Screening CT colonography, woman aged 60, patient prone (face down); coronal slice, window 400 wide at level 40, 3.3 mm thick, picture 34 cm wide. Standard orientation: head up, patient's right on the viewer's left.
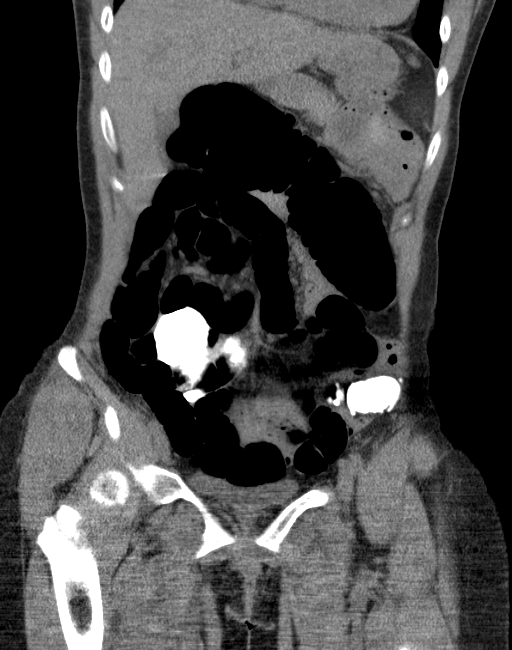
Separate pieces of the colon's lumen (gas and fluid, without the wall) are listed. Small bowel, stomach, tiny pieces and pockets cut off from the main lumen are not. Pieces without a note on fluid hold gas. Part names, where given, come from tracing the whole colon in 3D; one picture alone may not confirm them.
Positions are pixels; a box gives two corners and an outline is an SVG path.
3 separate pieces of colon lumen.
1. Loop of colon, on the patient's right: x1=155 y1=309 x2=207 y2=364; 3.3 cm wide; filled with fluid, tagged bright, near 2300 HU.
2. Loop of colon, across the midline: outline M219 85L241 87L281 114L289 127L284 142L294 132L297 144L310 141L314 149L303 168L322 150L336 170L323 184L330 186L328 193L343 178L364 190L379 215L392 265L386 304L360 303L327 276L311 252L316 242L306 244L307 229L299 231L291 222L293 180L281 189L248 188L241 183L243 173L229 181L220 177L221 165L215 174L204 168L210 146H203L199 164L173 150L187 99Z; 5.0 cm wide.
3. Loop of colon, on the patient's left: x1=346 y1=376 x2=398 y2=412; 2.3 cm wide; fluid-filled, almost no gas, tagged (1010 HU).